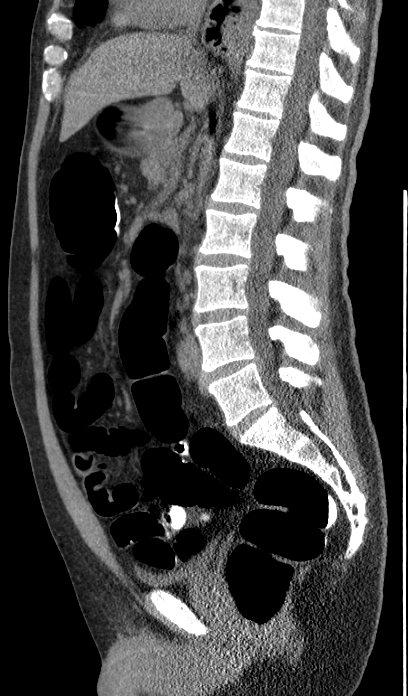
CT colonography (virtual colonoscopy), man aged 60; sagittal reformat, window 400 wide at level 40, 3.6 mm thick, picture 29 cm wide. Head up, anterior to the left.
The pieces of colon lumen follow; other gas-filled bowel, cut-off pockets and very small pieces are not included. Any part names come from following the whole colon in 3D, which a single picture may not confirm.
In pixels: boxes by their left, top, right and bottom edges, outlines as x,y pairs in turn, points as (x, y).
Patient supine (lying on the back): fluid settles along the posterior wall.
The plane lies in the midline. Colon lumen: 11 pieces.
Loop of colon at (l=51, t=169, r=119, b=265): 4.5 cm wide, a little fluid, tagged (440 HU), up to 6 mm deep, fluid at (l=112, t=201, r=119, b=232). Loop of colon at (l=68, t=157, r=92, b=165): 0.4 cm wide, no fluid. Loop of colon at (l=120, t=280, r=166, b=376): 3.0 cm wide, gas-filled, no fluid. Loop of colon at (l=132, t=225, r=175, b=273): 2.7 cm wide, no fluid. Loop of colon at (l=133, t=377, r=185, b=440): 2.9 cm wide, filled with gas. Loop of colon at (l=136, t=540, r=173, b=566): 1.6 cm wide, gas-filled, no fluid. Loop of colon at outline (161,450,174,455,181,464,191,465,217,483,225,493,225,498,219,503,205,505,198,501,183,504,163,498,151,486,145,463,149,454): 2.8 cm wide, gas-filled, no fluid. Loop of colon at (l=178, t=532, r=200, b=552): 1.2 cm wide, gas-filled, no fluid. Loop of colon at outline (202,430,212,430,222,436,229,447,239,455,246,468,243,479,237,482,226,480,213,471,216,462,203,466,196,460,192,453,191,444,194,436): 2.3 cm wide, no fluid. Loop of colon at (l=228, t=546, r=290, b=621): 3.7 cm wide, filled with gas. Loop of colon at (l=242, t=470, r=336, b=558): 3.0 cm wide, fluid fills about 5%, tagged (830 HU), up to 9 mm deep, fluid at (l=325, t=496, r=336, b=527).